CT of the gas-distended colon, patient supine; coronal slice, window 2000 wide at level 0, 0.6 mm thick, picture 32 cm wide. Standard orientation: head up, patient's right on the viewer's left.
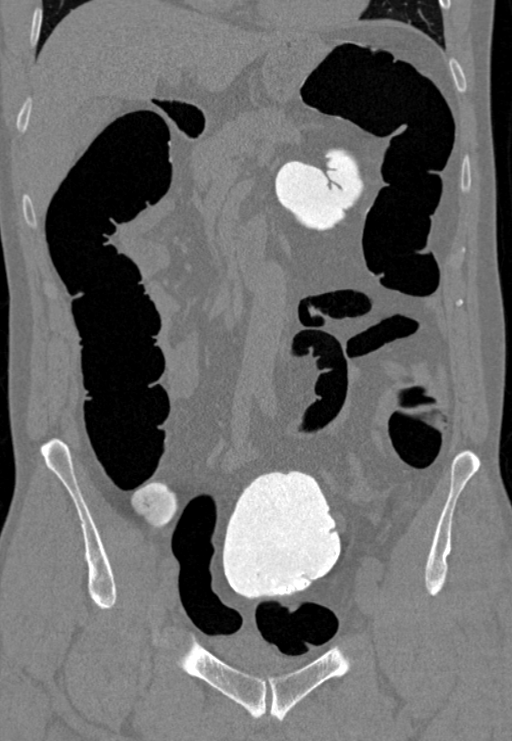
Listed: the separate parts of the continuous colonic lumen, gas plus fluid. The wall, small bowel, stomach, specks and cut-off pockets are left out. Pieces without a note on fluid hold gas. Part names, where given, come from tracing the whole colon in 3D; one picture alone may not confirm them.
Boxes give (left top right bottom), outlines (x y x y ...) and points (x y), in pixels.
9 separate pieces of colon lumen.
1. Colonic loop, on the patient's right: outline (140 110 157 114 167 127 169 184 131 219 118 222 110 216 114 231 101 235 107 239 104 247 112 245 136 266 137 284 157 312 159 329 150 337 164 364 146 386 160 385 168 411 155 426 163 438 153 472 124 490 106 472 87 431 84 405 93 397 84 386 82 338 72 311 74 299 85 293 71 294 58 273 46 218 54 195 93 141 117 118); 5.0 cm wide.
2. Colonic loop, on the patient's right: (129 483 176 526); 2.5 cm wide; filled with fluid, tagged (490 HU).
3. Colonic loop, on the patient's right: outline (199 496 210 497 215 511 209 539 213 548 208 564 211 591 241 618 237 630 230 633 201 630 181 600 181 568 172 549 172 539 186 506); 2.4 cm wide.
4. Colonic loop, near the midline: (226 471 339 597); 6.0 cm wide; fluid-filled, almost no gas, tagged bright, near 880 HU.
5. Colonic loop, near the midline: (256 602 337 654); 2.4 cm wide.
6. Colonic loop, on the patient's left: (276 150 362 229); 3.3 cm wide; fluid-filled, almost no gas, contrast-tagged, about 860 HU.
7. Colonic loop, on the patient's left: outline (345 44 368 49 373 55 386 51 393 63 400 60 411 65 438 90 452 118 453 142 444 166 441 170 426 171 439 177 441 190 428 216 425 244 414 250 416 254 431 253 438 270 434 291 423 296 382 284 384 272 369 269 363 247 368 213 379 191 390 185 382 174 386 152 393 137 407 129 407 123 389 134 376 135 349 118 311 106 301 94 310 74 337 46); 4.5 cm wide.
8. Colonic loop, on the patient's left: (389 412 440 468); 2.6 cm wide.
9. Colonic loop, on the patient's left: (401 388 433 405); 1.1 cm wide.